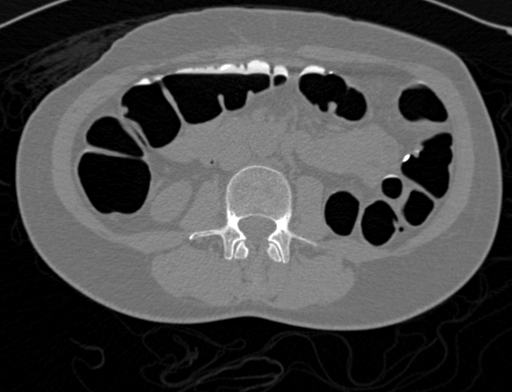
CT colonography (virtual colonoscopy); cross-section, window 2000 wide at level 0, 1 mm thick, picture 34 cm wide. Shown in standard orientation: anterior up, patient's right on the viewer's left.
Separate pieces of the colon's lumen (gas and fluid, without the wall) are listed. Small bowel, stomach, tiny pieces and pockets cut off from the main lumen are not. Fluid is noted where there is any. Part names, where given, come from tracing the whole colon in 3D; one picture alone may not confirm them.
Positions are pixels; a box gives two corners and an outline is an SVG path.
Position: prone, as the fluid layers on the front side.
The slice lies about 3 cm above the top of the iliac crests. Colon lumen: 12 pieces.
1. Ascending colon, on the patient's right: x1=78 y1=153 x2=149 y2=212; 3.5 cm wide.
2. Ascending colon, on the patient's right: outline M105 117L113 118L118 122L121 128L140 149L141 155L135 156L94 145L87 140V133L92 125Z; 1.9 cm wide.
3. Transverse colon, on the patient's right: outline M143 79H148L153 84L158 83L162 95L179 120L176 134L161 146L150 144L141 125L126 116L129 109L122 103L124 95Z; 2.5 cm wide; fluid fills about 5%, tagged bright, near 770 HU, up to 5 mm deep, fluid at x1=135 y1=79 x2=152 y2=86.
4. Transverse colon, on the patient's right: outline M252 60L270 65L268 85L258 91L248 89L244 103L233 109L226 107L224 95L218 93L216 99L221 110L204 121H187L163 82V78L180 69L217 67L228 63L240 65Z; 2.9 cm wide; about 25% fluid, contrast-tagged, about 660 HU, up to 11 mm deep, fluid at x1=174 y1=60 x2=271 y2=76.
5. Transverse colon, near the midline: x1=273 y1=65 x2=287 y2=84; 0.9 cm wide; about 70% fluid, tagged (750 HU), up to 9 mm deep, fluid at x1=273 y1=65 x2=287 y2=77.
6. Transverse colon, on the patient's left: outline M312 65L332 72L343 81L347 90L351 88L362 95L365 109L358 119H349L339 115L336 112L338 104L334 100H329L326 103V110H322L316 102L313 103L303 93L300 89L301 77L298 75L306 67Z; 2.3 cm wide; 10% of it is fluid, contrast-tagged, about 770 HU, up to 9 mm deep, fluid at x1=298 y1=65 x2=332 y2=77.
7. Sigmoid colon near the descending colon, on the patient's left: x1=325 y1=192 x2=358 y2=234; 2.1 cm wide.
8. Junction of the sigmoid and descending colon, on the patient's left: x1=362 y1=201 x2=396 y2=244; 2.0 cm wide.
9. Descending colon near the sigmoid colon, on the patient's left: x1=382 y1=178 x2=401 y2=197; 1.2 cm wide.
10. Transverse colon, on the patient's left: x1=399 y1=87 x2=446 y2=120; 1.9 cm wide.
11. Transverse colon, on the patient's left: outline M440 134H448L451 137L449 145L451 157L447 164V187L444 193L438 197L407 176L402 170V165L411 155L418 158L424 149L423 143Z; 2.2 cm wide; gas, with bright residue at its wall.
12. Descending colon, on the patient's left: x1=404 y1=191 x2=432 y2=224; 1.6 cm wide.